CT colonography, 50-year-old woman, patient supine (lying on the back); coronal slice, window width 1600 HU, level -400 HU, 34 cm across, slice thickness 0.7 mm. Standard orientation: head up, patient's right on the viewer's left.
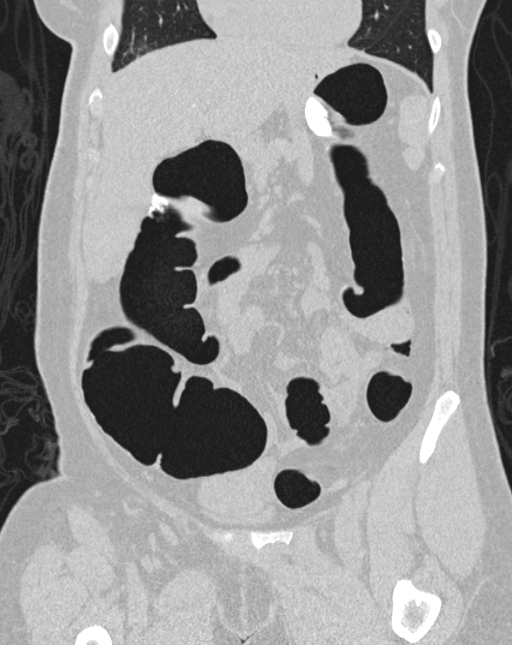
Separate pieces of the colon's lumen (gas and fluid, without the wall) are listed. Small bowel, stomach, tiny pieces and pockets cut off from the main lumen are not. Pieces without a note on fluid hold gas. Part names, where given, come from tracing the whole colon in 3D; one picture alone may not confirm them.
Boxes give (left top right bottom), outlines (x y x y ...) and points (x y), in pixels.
9 separate pieces of colon lumen.
1. Cecum near the ascending colon, on the patient's right: outline (116 328 128 329 132 338 105 351 154 346 171 357 170 370 180 374 172 394 173 407 179 405 191 377 205 378 214 390 226 388 242 396 265 425 265 442 258 457 238 469 180 478 163 470 161 452 153 463 142 463 107 433 86 403 82 380 83 372 94 363 89 359 93 341 105 330); 5.6 cm wide.
2. Transverse colon near the hepatic flexure, on the patient's right: outline (154 195 167 198 167 208 186 225 174 237 188 239 194 245 195 260 187 267 195 280 193 308 204 329 200 338 214 338 218 344 216 356 205 365 195 365 177 355 131 320 123 308 121 281 142 231 142 222 146 217 153 219 155 211 161 215 167 212 154 206); 4.9 cm wide; under 5% fluid, tagged bright, near 600 HU, fluid at (152 198 169 212).
3. Hepatic flexure, on the patient's right: outline (206 141 229 145 242 168 246 203 228 220 214 219 213 207 197 197 164 195 156 191 153 184 154 172 160 163); 4.0 cm wide.
4. Sigmoid colon, on the patient's left: (275 470 319 507); 2.3 cm wide.
5. Sigmoid colon, on the patient's left: (286 378 329 443); 2.4 cm wide.
6. Left colic (splenic) flexure, on the patient's left: outline (309 98 315 98 316 100 320 101 327 112 327 118 330 124 338 131 336 135 318 136 314 134 307 123 304 112 305 103); 1.5 cm wide; fluid-filled, almost no gas, tagged (1610 HU).
7. Left colic (splenic) flexure, on the patient's left: (314 64 386 124); 3.6 cm wide.
8. Transverse colon near the left colic (splenic) flexure, on the patient's left: outline (342 145 363 156 366 177 381 191 399 232 401 293 394 302 366 316 354 315 343 298 347 289 361 295 364 287 355 279 345 193 331 154 333 148); 3.3 cm wide.
9. Sigmoid-descending junction, on the patient's left: (367 372 411 421); 2.5 cm wide.